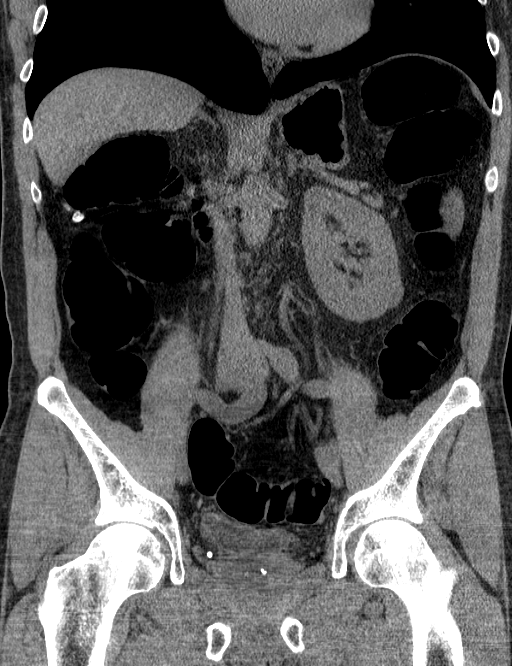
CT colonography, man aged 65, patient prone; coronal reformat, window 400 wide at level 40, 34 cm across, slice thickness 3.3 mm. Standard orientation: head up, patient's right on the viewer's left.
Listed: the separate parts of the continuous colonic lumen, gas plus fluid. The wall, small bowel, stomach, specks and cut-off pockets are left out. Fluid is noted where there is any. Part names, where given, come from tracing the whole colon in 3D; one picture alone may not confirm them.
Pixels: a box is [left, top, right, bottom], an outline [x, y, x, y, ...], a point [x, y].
The open lumen of the colon shows in 14 places.
Hepatic flexure, on the patient's right, at [64, 137, 168, 205]: 3.7 cm wide. Ascending colon, on the patient's right, at [64, 258, 130, 347]: 3.8 cm wide. Cecum-ascending junction, on the patient's right, at [72, 237, 97, 257]: 1.1 cm wide. Transverse colon, on the patient's right, at [104, 213, 194, 281]: 3.4 cm wide. Ascending colon, on the patient's right, at outline [147, 299, 150, 303, 151, 313, 148, 321, 136, 333, 135, 307, 136, 306, 136, 309, 139, 311, 140, 307, 143, 304, 143, 301, 144, 302]: 0.9 cm wide. Sigmoid colon, on the patient's right, at [189, 420, 232, 492]: 2.5 cm wide. Sigmoid colon, near the midline, at outline [238, 473, 251, 479, 254, 483, 252, 492, 255, 495, 260, 493, 262, 485, 267, 488, 261, 507, 261, 516, 253, 522, 227, 512, 220, 505, 218, 499, 225, 485]: 2.2 cm wide. Sigmoid colon, near the midline, at [268, 494, 284, 520]: 0.8 cm wide. Sigmoid colon, on the patient's left, at outline [304, 482, 307, 483, 306, 493, 316, 502, 317, 506, 319, 505, 318, 499, 321, 496, 319, 495, 319, 487, 323, 488, 327, 493, 325, 501, 318, 509, 316, 517, 314, 517, 312, 519, 313, 520, 305, 520, 299, 518, 296, 519, 296, 506, 299, 499, 297, 489, 299, 484]: 1.4 cm wide. Splenic flexure, on the patient's left, at [363, 58, 456, 122]: 3.6 cm wide. Descending colon near the sigmoid colon, on the patient's left, at outline [424, 302, 435, 302, 445, 308, 443, 315, 454, 323, 451, 343, 449, 347, 446, 343, 441, 347, 443, 355, 440, 357, 417, 337, 414, 345, 437, 363, 418, 387, 407, 389, 405, 394, 389, 394, 380, 364, 384, 350, 393, 347, 386, 342, 387, 337, 396, 326, 404, 328, 404, 320]: 3.0 cm wide. Descending colon, on the patient's left, at [385, 112, 476, 181]: 3.7 cm wide. Descending colon, on the patient's left, at [410, 187, 435, 229]: 1.3 cm wide. Descending colon, on the patient's left, at [418, 235, 448, 265]: 1.5 cm wide.